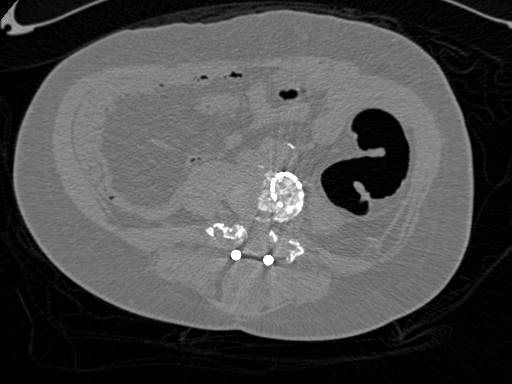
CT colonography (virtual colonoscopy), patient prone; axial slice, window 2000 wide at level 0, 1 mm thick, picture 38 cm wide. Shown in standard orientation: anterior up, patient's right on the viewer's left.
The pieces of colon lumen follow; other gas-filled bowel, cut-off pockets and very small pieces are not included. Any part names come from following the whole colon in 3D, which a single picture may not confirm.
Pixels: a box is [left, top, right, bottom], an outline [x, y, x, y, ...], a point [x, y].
Height: at the top of the iliac crests. Colon lumen: one piece.
1. Descending colon, on the patient's left: outline [369, 109, 385, 112, 398, 122, 408, 147, 407, 169, 394, 192, 383, 197, 372, 197, 362, 182, 354, 180, 352, 186, 359, 194, 358, 201, 367, 202, 365, 213, 357, 214, 331, 200, 323, 187, 322, 174, 341, 161, 386, 154, 382, 146, 363, 149, 358, 144, 353, 121]; 2.9 cm wide; gas-filled, no fluid.